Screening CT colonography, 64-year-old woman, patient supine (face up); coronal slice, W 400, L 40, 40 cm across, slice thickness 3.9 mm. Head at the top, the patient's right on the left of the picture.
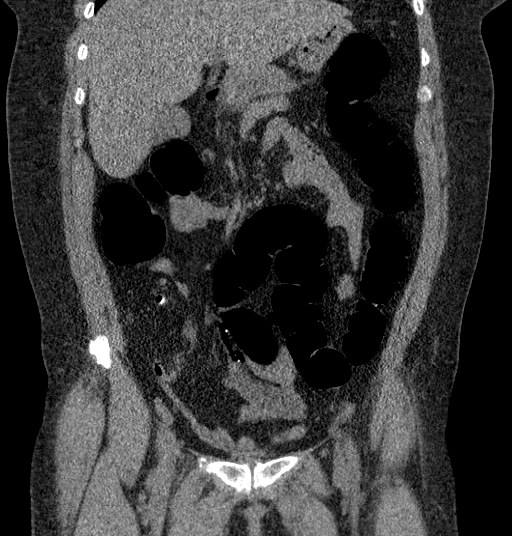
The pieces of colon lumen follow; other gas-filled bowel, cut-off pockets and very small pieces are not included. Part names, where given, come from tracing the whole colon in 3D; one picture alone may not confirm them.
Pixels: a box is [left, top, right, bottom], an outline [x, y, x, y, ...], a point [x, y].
Colon lumen: 8 pieces.
1. Colon, on the patient's right: [100, 184, 163, 262]; 3.4 cm wide; no fluid.
2. Colon, on the patient's right: outline [145, 175, 151, 177, 158, 186, 158, 188, 161, 190, 162, 194, 160, 197, 155, 198, 149, 196, 141, 189, 138, 181, 140, 177]; 1.2 cm wide; no fluid.
3. Colon, on the patient's right: outline [176, 142, 183, 142, 188, 145, 200, 165, 202, 178, 199, 185, 195, 188, 191, 184, 187, 185, 184, 194, 163, 183, 157, 176, 152, 161, 157, 152, 175, 156, 177, 151, 171, 146]; 2.6 cm wide; filled with gas.
4. Colon, on the patient's left: outline [279, 205, 300, 208, 324, 231, 324, 249, 316, 259, 323, 281, 316, 298, 305, 304, 319, 312, 314, 321, 325, 339, 305, 362, 320, 350, 337, 352, 349, 369, 340, 384, 307, 381, 287, 342, 302, 328, 284, 334, 279, 322, 268, 319, 278, 316, 277, 288, 305, 284, 284, 280, 278, 272, 280, 253, 294, 249, 292, 242, 264, 252, 269, 265, 257, 285, 236, 283, 238, 298, 228, 304, 219, 299, 224, 256, 236, 257, 242, 228, 260, 211]; 3.1 cm wide; gas-filled, no fluid.
5. Colon, near the midline: outline [238, 311, 250, 313, 259, 318, 269, 330, 268, 336, 273, 343, 273, 347, 271, 354, 265, 359, 252, 355, 238, 338, 238, 335, 235, 334, 236, 332, 233, 331, 229, 315]; 2.2 cm wide; gas-filled, no fluid.
6. Colon, on the patient's left: outline [354, 35, 378, 43, 387, 67, 379, 78, 367, 75, 376, 81, 370, 95, 346, 104, 373, 111, 365, 128, 377, 120, 385, 123, 394, 137, 384, 145, 400, 141, 412, 163, 404, 175, 412, 180, 413, 200, 390, 212, 373, 195, 383, 182, 368, 184, 361, 173, 365, 167, 356, 165, 365, 154, 355, 157, 343, 147, 345, 140, 336, 138, 328, 119, 331, 62, 346, 55, 340, 49]; 2.8 cm wide; gas-filled, no fluid.
7. Colon, on the patient's left: [345, 314, 383, 361]; 1.8 cm wide; no fluid.
8. Colon, on the patient's left: [362, 220, 409, 302]; 2.6 cm wide; gas-filled, no fluid.